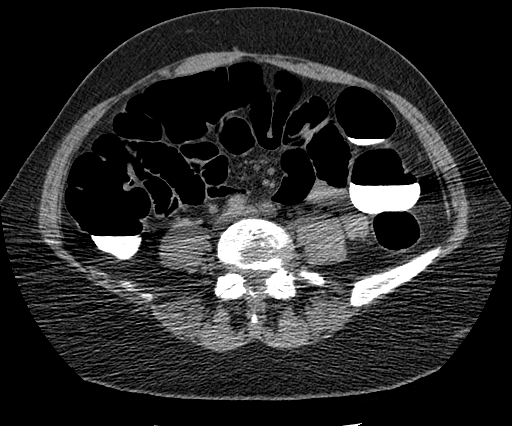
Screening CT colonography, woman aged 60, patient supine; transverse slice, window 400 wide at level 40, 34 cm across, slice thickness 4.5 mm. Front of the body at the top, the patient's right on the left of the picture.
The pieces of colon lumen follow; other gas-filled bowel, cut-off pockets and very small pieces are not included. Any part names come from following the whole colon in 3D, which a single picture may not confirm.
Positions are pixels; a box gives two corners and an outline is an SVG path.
Height: about 1 cm below the iliac crests. 4 separate pieces of colon lumen.
1. Ascending colon near the cecum, on the patient's right: outline M106 136L117 141L124 155L128 179H121V190L125 194L142 190L149 202L147 212L136 216L140 226L138 243L127 257L101 249L92 231L81 225L66 201L68 189L79 193L86 189L83 184L69 183L73 165L80 157L90 154L101 163L111 160L94 149Z; 3.4 cm wide; about 15% fluid, contrast-tagged, about 1010 HU, up to 17 mm deep, fluid at x1=92 y1=233 x2=138 y2=257.
2. Transverse colon, on the patient's right: outline M247 64L258 70L254 90L245 101L224 110L212 121L205 119L204 128L196 135L173 140L169 124L154 116L145 105V91L157 83L206 72L215 75L222 68L229 89L230 68Z; 3.4 cm wide; gas only.
3. Transverse colon, on the patient's left: x1=337 y1=88 x2=394 y2=143; 3.0 cm wide; about 5% fluid, tagged bright, near 1340 HU, up to 5 mm deep, fluid at x1=351 y1=137 x2=382 y2=143.
4. Junction of the sigmoid and descending colon and transverse colon, joined on this picture, on the patient's left: x1=351 y1=150 x2=417 y2=247; 3.4 cm wide; fluid fills about 40%, tagged bright, near 1230 HU, up to 22 mm deep, fluid at x1=351 y1=182 x2=415 y2=213.